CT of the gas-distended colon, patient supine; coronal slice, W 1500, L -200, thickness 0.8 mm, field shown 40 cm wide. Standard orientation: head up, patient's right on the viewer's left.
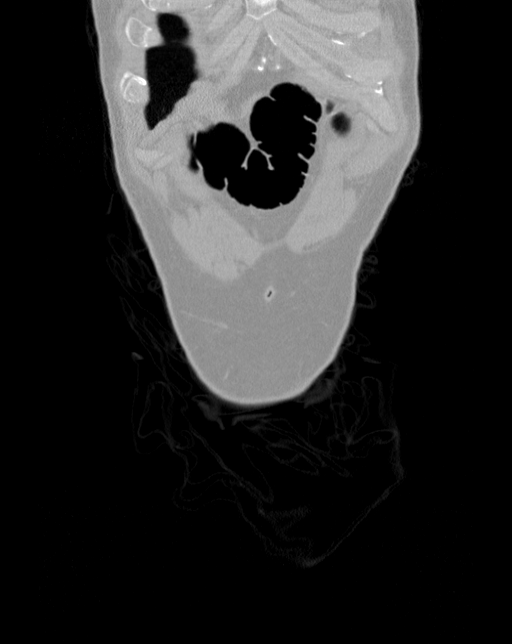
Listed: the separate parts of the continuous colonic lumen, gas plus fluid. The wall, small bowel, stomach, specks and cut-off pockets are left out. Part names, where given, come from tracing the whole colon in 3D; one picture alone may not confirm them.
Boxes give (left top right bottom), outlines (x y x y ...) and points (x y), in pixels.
The open lumen of the colon shows in one place.
1. Transverse colon running into the hepatic flexure, across the midline: outline (282 84 299 87 319 104 316 120 302 116 315 127 314 142 308 143 313 152 308 158 296 154 307 167 291 200 271 208 247 205 231 196 226 176 218 188 207 181 197 158 192 167 191 139 194 147 199 133 230 125 248 142 240 167 248 168 254 149 274 170 273 156 259 147 262 141 250 123 257 101 275 101 271 92); 3.8 cm wide; filled with gas.